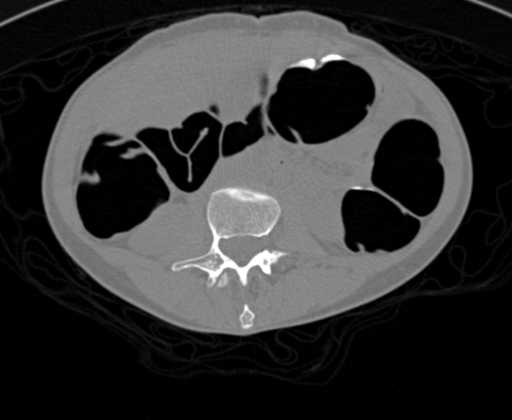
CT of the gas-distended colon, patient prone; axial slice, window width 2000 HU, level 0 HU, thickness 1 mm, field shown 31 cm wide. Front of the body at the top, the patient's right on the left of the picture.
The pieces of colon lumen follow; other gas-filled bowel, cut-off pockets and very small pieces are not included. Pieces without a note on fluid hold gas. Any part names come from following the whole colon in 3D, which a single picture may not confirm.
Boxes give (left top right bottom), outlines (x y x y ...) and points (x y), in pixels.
Level: about 5 cm above the iliac crests. Colon lumen: 4 pieces.
Ascending colon, on the patient's right, at outline (99 135 117 137 103 143 108 147 136 142 138 146 127 147 119 157 133 159 146 154 168 191 167 199 158 201 143 220 107 237 96 236 86 228 77 203 80 184 95 185 101 181 95 169 83 170 86 155): 3.6 cm wide. Transverse colon, on the patient's left, at (268 61 373 142): 4.1 cm wide, gas-filled; some tagged residue lies along the wall. Descending colon, on the patient's left, at (342 190 419 251): 3.1 cm wide, gas-filled; some tagged residue lies along the wall. Transverse colon, on the patient's left, at (372 120 443 215): 3.8 cm wide.